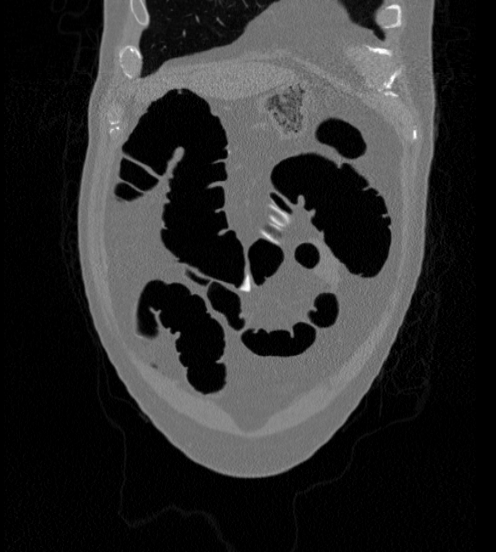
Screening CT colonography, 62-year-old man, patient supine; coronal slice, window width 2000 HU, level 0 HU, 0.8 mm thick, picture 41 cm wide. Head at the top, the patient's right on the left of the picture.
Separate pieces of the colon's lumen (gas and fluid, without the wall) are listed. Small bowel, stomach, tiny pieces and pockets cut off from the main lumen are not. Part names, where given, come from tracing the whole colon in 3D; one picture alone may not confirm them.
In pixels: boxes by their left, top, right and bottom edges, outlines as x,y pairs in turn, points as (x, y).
The open lumen of the colon shows in 8 places.
1. Ascending colon, on the patient's right: outline (120,184,128,185,135,191,140,193,140,195,136,195,135,197,132,197,129,200,117,195,116,188); 1.1 cm wide; gas only.
2. Ascending colon near the right colic (hepatic) flexure, on the patient's right: outline (123,159,138,165,149,175,156,179,156,183,148,189,143,190,131,183,130,181,121,178,120,171,121,162); 1.5 cm wide; no fluid.
3. Transverse colon running into the right colic (hepatic) flexure, on the patient's right: outline (183,89,207,103,224,131,226,156,211,163,223,163,226,178,211,181,205,187,222,188,223,204,213,211,224,213,227,226,216,234,223,236,233,231,240,243,244,263,238,286,181,262,162,239,162,230,168,229,163,216,165,204,171,201,167,196,171,191,170,180,185,148,174,148,162,174,123,150,152,102,161,100,171,90,181,95); 4.3 cm wide; gas-filled; some tagged residue lies along the wall.
4. Sigmoid colon, on the patient's right: outline (151,281,164,285,179,283,190,295,198,295,205,313,221,327,224,346,214,361,224,366,220,388,204,393,189,381,188,367,180,360,181,353,176,347,181,332,172,332,170,326,162,324,161,309,148,306,156,323,154,335,141,331,139,304); 3.6 cm wide; gas only.
5. Transverse colon, on the patient's left: (l=248, t=240, r=282, b=284); 2.5 cm wide; gas, with bright residue at its wall.
6. Transverse colon, on the patient's left: outline (301,154,315,154,338,169,349,165,367,184,361,190,372,188,376,191,374,195,382,198,386,212,380,215,389,218,386,226,390,240,387,256,374,275,352,273,325,241,324,230,312,223,316,209,305,208,302,194,292,202,273,183,271,175,276,165); 4.9 cm wide; gas only.
7. Transverse colon, on the patient's left: (l=271, t=193, r=290, b=212); 0.5 cm wide; gas, with bright residue at its wall.
8. Transverse colon, on the patient's left: (l=317, t=119, r=365, b=157); 2.3 cm wide; gas only.